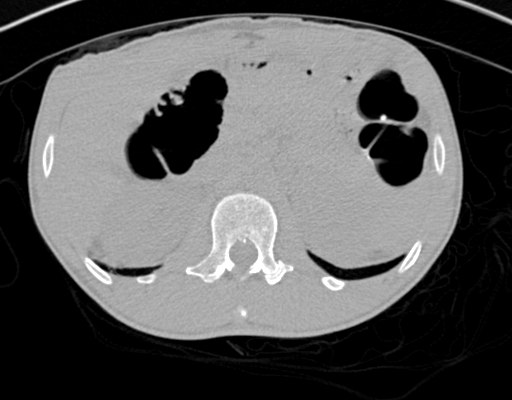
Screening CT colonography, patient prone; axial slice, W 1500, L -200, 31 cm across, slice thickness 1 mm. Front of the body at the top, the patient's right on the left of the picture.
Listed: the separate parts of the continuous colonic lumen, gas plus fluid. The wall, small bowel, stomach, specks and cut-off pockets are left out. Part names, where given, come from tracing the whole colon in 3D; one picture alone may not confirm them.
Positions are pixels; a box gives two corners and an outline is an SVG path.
Level: about 12 cm above the top of the iliac crests. 4 separate pieces of colon lumen.
Right colic (hepatic) flexure running into the ascending colon, on the patient's right, at outline M205 71L219 74L226 86L223 98L215 100L222 110L215 139L180 173L170 169L161 151L153 145L151 150L165 174L160 178L139 174L129 159L131 137L151 110L157 117L163 115L158 106L167 105L163 95L167 94L172 105L180 106L185 100L174 92L183 94L191 79Z: 3.4 cm wide, gas only. Transverse colon near the left colic (splenic) flexure, on the patient's left, at x1=359 y1=72 x2=417 y2=120: 2.3 cm wide, gas-filled, no fluid. Descending colon, on the patient's left, at x1=359 y1=124 x2=382 y2=147: 0.8 cm wide, filled with gas. Descending colon, on the patient's left, at x1=370 y1=125 x2=426 y2=185: 2.3 cm wide, no fluid.
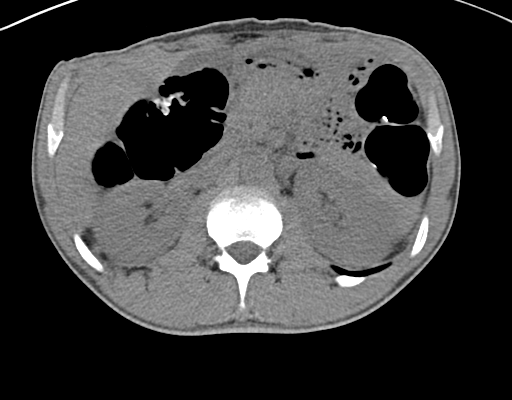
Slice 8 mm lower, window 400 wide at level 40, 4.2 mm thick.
4 separate pieces of colon lumen.
Ascending colon near the right colic (hepatic) flexure, on the patient's right, at x1=96 y1=145 x2=130 y2=183: 1.9 cm wide, gas only. Right colic (hepatic) flexure running into the ascending colon, on the patient's right, at outline M205 72L220 76L226 83L223 105L209 103L203 107L224 116L206 118L221 127L219 137L188 166L182 168L171 162L172 173L167 178L140 176L119 134L126 117L140 103L147 120L151 117V103L163 117L173 111L174 100L186 108L192 98H184L186 91L182 87L165 93L162 87L170 79L173 82L174 78Z: 3.1 cm wide, gas only. Transverse colon near the left colic (splenic) flexure, on the patient's left, at x1=357 y1=66 x2=416 y2=121: 2.4 cm wide, filled with gas. Descending colon, on the patient's left, at x1=366 y1=126 x2=427 y2=193: 3.0 cm wide, no fluid.
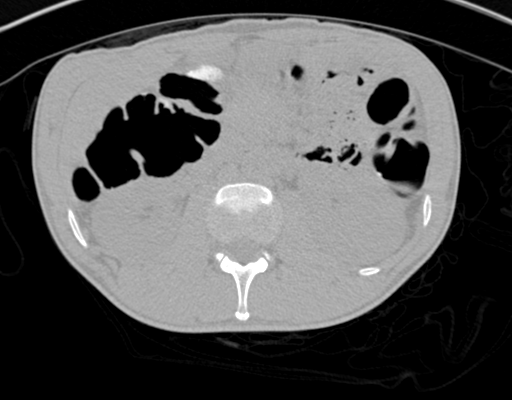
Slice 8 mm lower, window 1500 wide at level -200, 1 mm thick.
The open lumen of the colon shows in 5 places.
Ascending colon, on the patient's right, at x1=73 y1=168 x2=98 y2=200: 1.4 cm wide, no fluid. Right colic (hepatic) flexure running into the ascending colon, on the patient's right, at outline M149 94L154 97V115L160 112V104L174 114V105L191 116L218 123L217 137L208 144L195 133L194 140L202 148L199 157L185 160L163 176L148 174L144 156L131 147L128 153L137 165L138 175L106 187L91 166L87 150L111 111L119 108L122 119L127 121V104L137 96Z: 3.3 cm wide, filled with gas. Right colic (hepatic) flexure, on the patient's right, at outline M195 71L208 74L206 78L194 79L206 83L217 92L210 100L220 107L219 112L203 111L189 98L171 97L161 92L160 81L167 74L190 78L188 73Z: 1.6 cm wide, about 10% fluid, tagged bright, near 450 HU, up to 6 mm deep, fluid at x1=188 y1=71 x2=208 y2=79. Transverse colon near the left colic (splenic) flexure, on the patient's left, at x1=367 y1=79 x2=407 y2=123: 1.9 cm wide, gas only. Descending colon, on the patient's left, at outline M400 139H403L414 148L419 143L424 144L427 149V163L419 185L409 180L385 178L375 165L376 157L383 156V160L387 162L393 156Z: 2.1 cm wide, filled with gas.